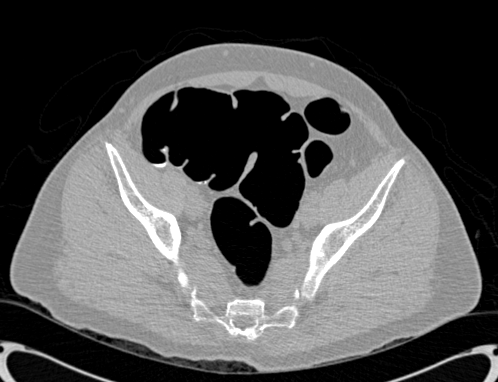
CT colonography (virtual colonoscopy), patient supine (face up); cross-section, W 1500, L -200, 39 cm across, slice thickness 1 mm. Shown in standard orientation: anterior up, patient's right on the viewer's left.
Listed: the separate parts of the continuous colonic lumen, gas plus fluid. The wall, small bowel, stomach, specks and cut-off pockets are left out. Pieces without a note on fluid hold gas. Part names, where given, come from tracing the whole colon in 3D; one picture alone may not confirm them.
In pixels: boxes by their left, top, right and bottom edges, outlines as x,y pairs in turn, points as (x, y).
The slice lies about 9 cm below the top of the iliac crests. Colon lumen: 4 pieces.
1. Colonic loop, across the midline: outline (190,87,229,95,233,109,238,107,234,92,271,92,289,107,279,117,281,121,292,113,302,118,307,138,290,152,299,153,296,162,304,184,287,225,271,223,240,192,240,184,257,160,255,150,248,155,237,180,220,190,209,186,216,176,214,172,206,179,194,180,183,169,188,158,179,165,173,164,166,144,158,149,166,165,155,166,145,156,142,122,147,110,173,92,168,110,171,112,179,102,178,91); 5.4 cm wide; under 5% fluid, tagged bright, near 580 HU, up to 5 mm deep, fluid at (l=153, t=162, r=168, b=167).
2. Colonic loop, near the midline: (l=211, t=197, r=271, b=284); 3.4 cm wide.
3. Colonic loop, on the patient's left: (l=304, t=98, r=349, b=133); 2.4 cm wide.
4. Colonic loop, on the patient's left: (l=305, t=141, r=332, b=176); 1.9 cm wide.